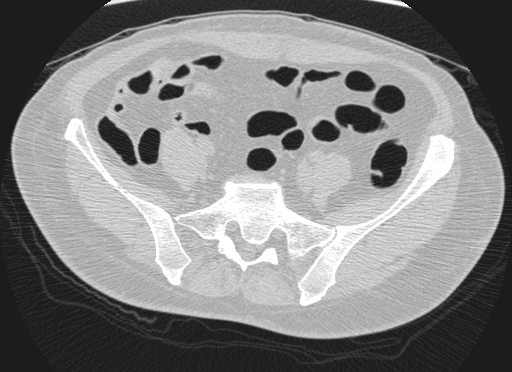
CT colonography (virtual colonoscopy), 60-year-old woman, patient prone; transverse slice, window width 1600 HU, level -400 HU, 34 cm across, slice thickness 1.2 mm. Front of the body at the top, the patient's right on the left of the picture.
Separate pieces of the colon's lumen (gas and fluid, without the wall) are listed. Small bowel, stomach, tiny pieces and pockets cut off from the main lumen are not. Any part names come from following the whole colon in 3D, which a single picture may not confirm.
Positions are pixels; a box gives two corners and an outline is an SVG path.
The slice lies about 4 cm below the iliac crests. Colon lumen: one piece.
1. Junction of the sigmoid and descending colon, on the patient's left: x1=371 y1=141 x2=406 y2=186; 1.9 cm wide; gas only.